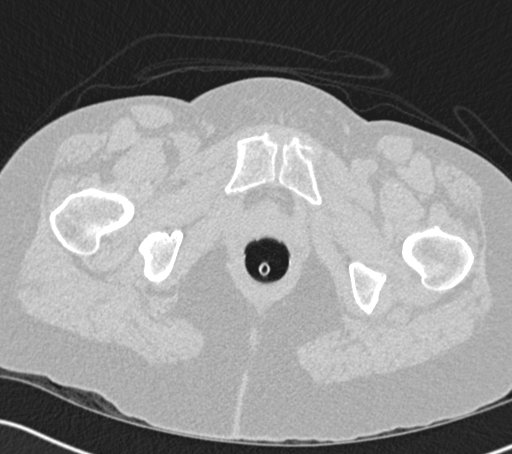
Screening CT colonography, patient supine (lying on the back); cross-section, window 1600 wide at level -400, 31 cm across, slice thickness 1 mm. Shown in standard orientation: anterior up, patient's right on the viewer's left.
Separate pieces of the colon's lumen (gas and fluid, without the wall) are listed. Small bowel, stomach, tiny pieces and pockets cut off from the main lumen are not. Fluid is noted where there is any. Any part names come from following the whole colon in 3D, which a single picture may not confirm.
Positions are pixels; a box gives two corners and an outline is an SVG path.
The slice lies about 16 cm below the top of the iliac crests. One piece of colon lumen.
Rectum at x1=245 y1=239 x2=287 y2=280: 2.5 cm wide.